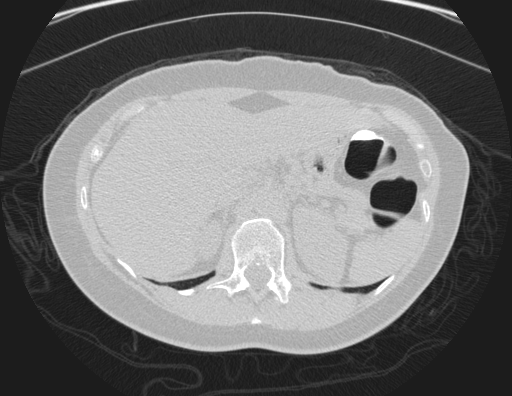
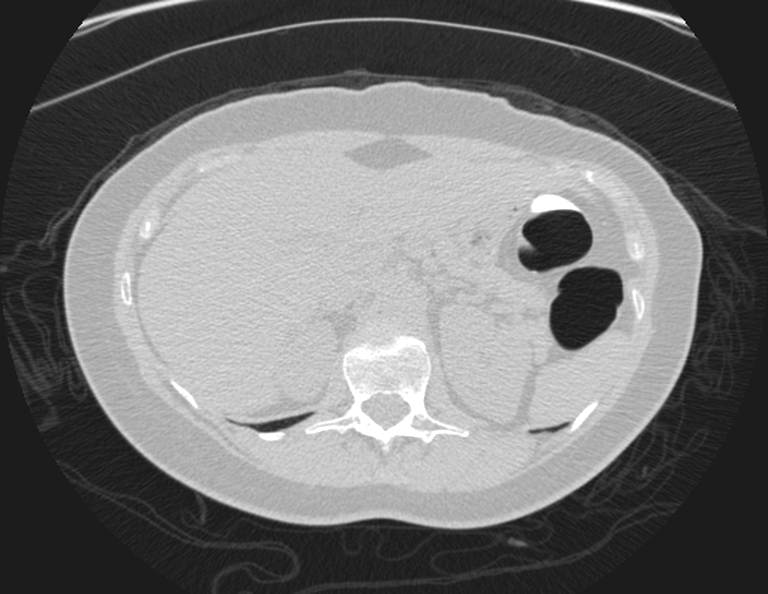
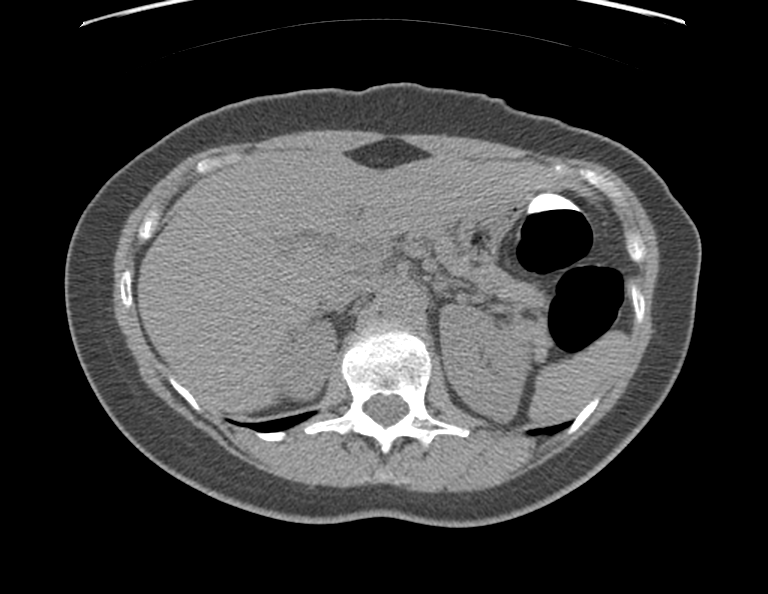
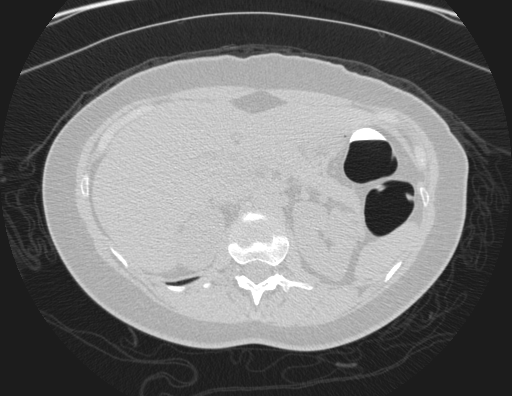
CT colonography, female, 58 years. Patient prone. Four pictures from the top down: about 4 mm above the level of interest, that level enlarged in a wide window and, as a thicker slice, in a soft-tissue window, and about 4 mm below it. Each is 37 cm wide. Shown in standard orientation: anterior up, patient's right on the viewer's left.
Level: about 10 cm above the top of the iliac crests.
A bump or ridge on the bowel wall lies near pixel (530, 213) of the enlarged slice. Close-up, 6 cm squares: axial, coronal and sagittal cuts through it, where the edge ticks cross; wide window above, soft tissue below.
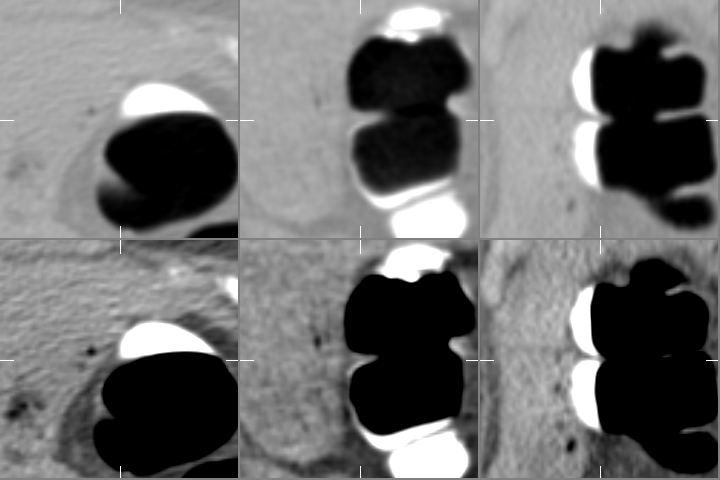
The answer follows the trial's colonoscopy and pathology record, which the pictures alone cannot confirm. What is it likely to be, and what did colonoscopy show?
Likely a fold or residue; no polyp is recorded here or elsewhere in this colon.